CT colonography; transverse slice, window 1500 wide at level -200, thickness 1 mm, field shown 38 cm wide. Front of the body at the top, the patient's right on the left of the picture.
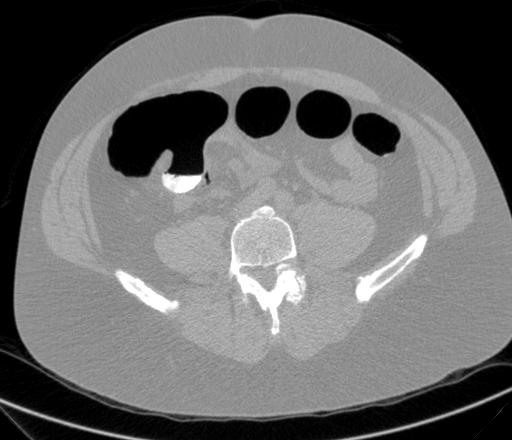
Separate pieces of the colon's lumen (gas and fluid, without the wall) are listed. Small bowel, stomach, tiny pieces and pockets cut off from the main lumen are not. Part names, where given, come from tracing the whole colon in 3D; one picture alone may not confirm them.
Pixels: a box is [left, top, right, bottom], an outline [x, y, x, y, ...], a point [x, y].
Position: supine, as the fluid layers on the posterior side.
Level: about 1 cm below the top of the iliac crests. Colon lumen: 4 pieces.
Cecum near the ascending colon, on the patient's right, at outline [196, 91, 219, 96, 227, 113, 203, 141, 201, 178, 192, 189, 174, 193, 166, 187, 165, 175, 174, 157, 169, 148, 160, 152, 146, 174, 126, 175, 112, 165, 109, 141, 119, 117, 140, 103]: 4.2 cm wide, fluid fills about 10%, contrast-tagged, about 790 HU, up to 16 mm deep, fluid at [165, 172, 201, 193]. Sigmoid colon, near the midline, at [236, 87, 289, 136]: 3.5 cm wide, filled with gas. Sigmoid colon, on the patient's left, at [297, 91, 350, 137]: 3.5 cm wide, gas only. Junction of the sigmoid and descending colon, on the patient's left, at [353, 114, 399, 154]: 2.5 cm wide, gas only.